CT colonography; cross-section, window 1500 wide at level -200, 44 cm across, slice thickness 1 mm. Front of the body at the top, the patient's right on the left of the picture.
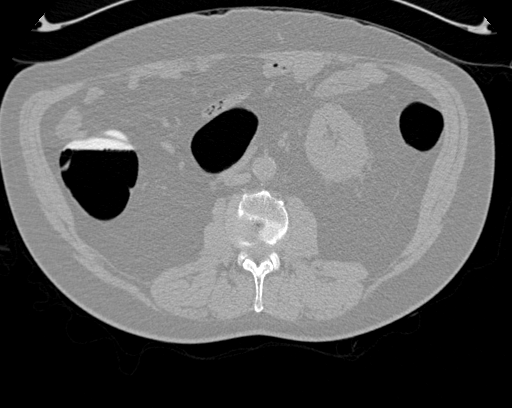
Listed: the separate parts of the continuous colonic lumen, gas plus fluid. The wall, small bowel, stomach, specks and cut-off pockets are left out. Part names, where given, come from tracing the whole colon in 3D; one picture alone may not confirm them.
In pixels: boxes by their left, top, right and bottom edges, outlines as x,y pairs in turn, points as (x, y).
Patient prone (lying on the front): fluid settles along the anterior wall.
The slice lies about 6 cm above the iliac crests. 3 separate pieces of colon lumen.
1. Colonic loop, on the patient's right: (l=60, t=131, r=137, b=219); 5.5 cm wide; 20% of it is fluid, tagged (390 HU), up to 18 mm deep, fluid at (l=65, t=131, r=133, b=151).
2. Colonic loop, on the patient's right: (l=191, t=109, r=257, b=172); 4.1 cm wide; gas-filled, no fluid.
3. Colonic loop, on the patient's left: (l=400, t=103, r=442, b=150); 3.5 cm wide; filled with gas.